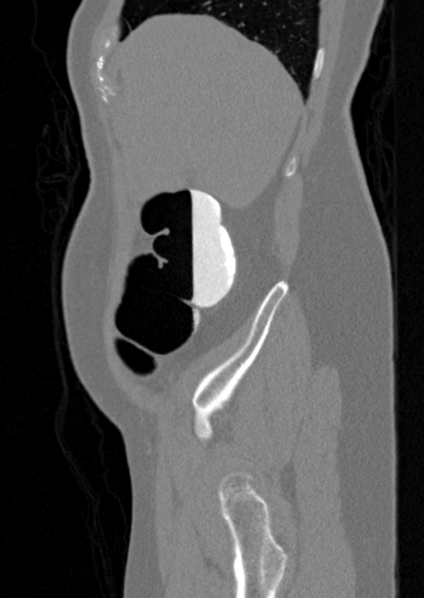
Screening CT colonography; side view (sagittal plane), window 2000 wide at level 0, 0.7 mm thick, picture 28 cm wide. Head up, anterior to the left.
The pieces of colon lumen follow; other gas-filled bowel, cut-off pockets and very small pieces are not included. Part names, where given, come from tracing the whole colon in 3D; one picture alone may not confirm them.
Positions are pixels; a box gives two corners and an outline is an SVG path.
Patient supine (face up): fluid settles along the back wall.
The plane lies 11 cm right of the midline. 2 separate pieces of colon lumen.
1. Ascending colon: x1=116 y1=190 x2=235 y2=353; 5.1 cm wide; 35% of it is fluid, tagged bright, near 750 HU, up to 31 mm deep, fluid at x1=189 y1=190 x2=235 y2=331.
2. Ascending colon near the cecum: outline M117 340H124L125 342L135 346L139 350L143 351L145 354L152 357L153 367L151 370L142 373L134 371L120 355L117 347Z; 1.3 cm wide; filled with gas.